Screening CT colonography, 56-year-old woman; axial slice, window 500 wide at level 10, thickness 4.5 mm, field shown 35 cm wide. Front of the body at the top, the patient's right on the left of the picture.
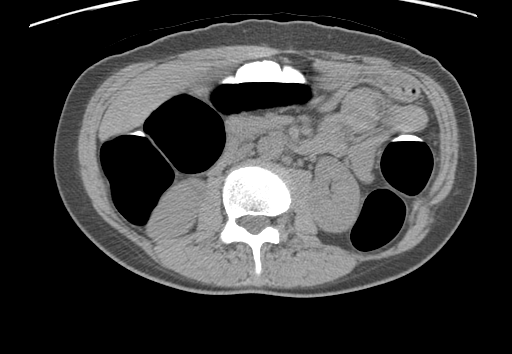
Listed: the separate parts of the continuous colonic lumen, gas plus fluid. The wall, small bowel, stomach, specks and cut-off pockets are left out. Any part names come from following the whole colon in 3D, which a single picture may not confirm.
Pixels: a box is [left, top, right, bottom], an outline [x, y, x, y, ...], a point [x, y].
Position: prone (lying on the front), as the fluid layers on the front side.
Height: about 7 cm above the top of the iliac crests. 5 separate pieces of colon lumen.
1. Ascending colon near the right colic (hepatic) flexure, on the patient's right: outline [123, 136, 145, 139, 173, 175, 152, 208, 135, 220, 143, 221, 140, 223, 127, 218, 116, 206, 112, 184, 101, 158, 102, 147]; 3.9 cm wide; gas-filled; some tagged residue lies along the wall.
2. Transverse colon near the right colic (hepatic) flexure, on the patient's right: [144, 96, 224, 172]; 4.3 cm wide; no fluid.
3. Transverse colon, near the midline: [217, 66, 304, 110]; 2.7 cm wide; about 40% fluid, tagged bright, near 980 HU, up to 14 mm deep, fluid at [224, 66, 303, 85].
4. Descending colon near the splenic flexure, on the patient's left: [351, 190, 404, 249]; 2.8 cm wide; filled with gas.
5. Transverse colon near the splenic flexure, on the patient's left: [382, 135, 431, 193]; 3.3 cm wide; 10% of it is fluid, tagged (1280 HU), up to 5 mm deep, fluid at [393, 135, 421, 142].